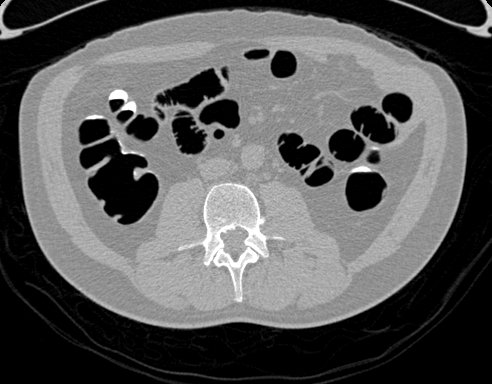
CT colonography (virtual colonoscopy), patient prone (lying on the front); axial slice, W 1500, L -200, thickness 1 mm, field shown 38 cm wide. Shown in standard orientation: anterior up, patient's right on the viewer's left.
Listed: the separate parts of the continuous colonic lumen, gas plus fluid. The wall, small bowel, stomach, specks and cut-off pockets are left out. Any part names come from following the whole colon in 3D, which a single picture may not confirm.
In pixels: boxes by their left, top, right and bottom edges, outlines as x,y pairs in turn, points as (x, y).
Level: about 5 cm above the top of the iliac crests. The open lumen of the colon shows in 6 places.
| Part | Side | Place | Width | Content |
| --- | --- | --- | --- | --- |
| upper cecum or lowest ascending colon | on the patient's right | (l=80, t=120, r=108, b=143) | 1.6 cm | gas-filled; some tagged residue lies along the wall |
| ascending colon | on the patient's right | outline (112,139,117,142,121,154,136,155,145,160,145,166,135,165,132,168,134,181,145,174,152,174,157,181,156,194,148,208,129,223,118,221,123,216,121,213,110,215,104,208,106,201,98,198,89,186,89,179,112,156,107,154,88,167,84,167,80,159,84,149) | 3.0 cm | gas, with bright residue at its wall |
| transverse colon | on the patient's right | (l=110, t=100, r=125, b=111) | 0.7 cm | gas, with bright residue at its wall |
| transverse colon | on the patient's right | (l=117, t=111, r=132, b=121) | 0.7 cm | gas, with bright residue at its wall |
| transverse colon | on the patient's right | (l=127, t=115, r=157, b=139) | 1.6 cm | gas only |
| descending colon | on the patient's left | (l=346, t=167, r=385, b=210) | 2.8 cm | 10% of it is fluid, tagged (870 HU), up to 5 mm deep, fluid at (l=352, t=167, r=372, b=173) |
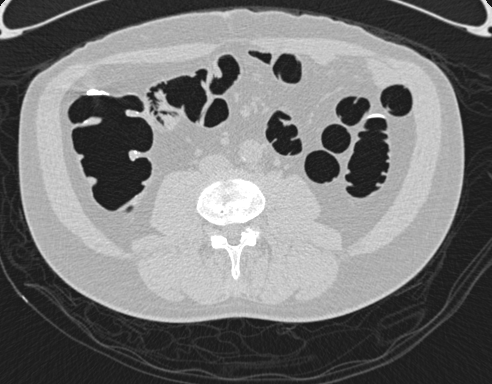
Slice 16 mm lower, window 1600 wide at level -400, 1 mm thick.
2 separate pieces of colon lumen.
| Part | Side | Place | Width | Content |
| --- | --- | --- | --- | --- |
| ascending colon near the cecum | on the patient's right | (l=69, t=89, r=152, b=209) | 3.6 cm | a little fluid, tagged (1860 HU), up to 5 mm deep, fluid at (l=86, t=89, r=108, b=95) |
| descending colon | on the patient's left | (l=346, t=118, r=388, b=196) | 2.6 cm | gas-filled; some tagged residue lies along the wall |
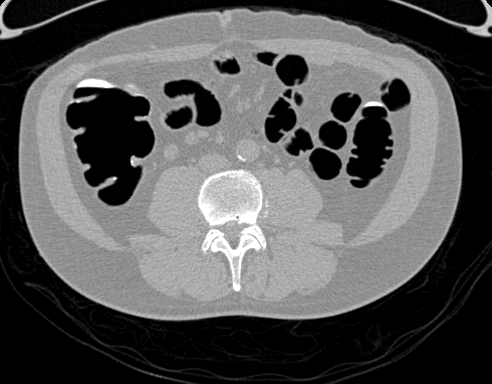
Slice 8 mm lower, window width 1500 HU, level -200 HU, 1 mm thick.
Colon lumen: 2 pieces.
| Part | Side | Place | Width | Content |
| --- | --- | --- | --- | --- |
| ascending colon near the cecum | on the patient's right | outline (88,79,105,81,133,97,137,93,148,102,147,113,134,115,133,120,147,122,153,143,145,155,129,157,129,164,140,167,140,174,129,197,119,204,107,203,99,196,100,190,116,182,116,175,97,185,88,182,85,172,91,164,82,161,74,139,86,127,73,128,67,121,71,104,87,103,99,95,74,97,77,85) | 4.2 cm | fluid fills about 5%, tagged (1150 HU), up to 8 mm deep, fluid at (l=77, t=79, r=114, b=88) |
| descending colon | on the patient's left | outline (368,107,381,107,386,112,386,115,381,118,389,125,390,133,387,138,392,143,384,147,385,150,391,150,391,153,387,158,381,159,383,163,379,165,380,172,360,187,355,186,351,180,363,179,348,173,347,165,350,158,359,157,352,152,358,147,353,140,357,124,366,117,363,115,363,110) | 2.6 cm | gas, with bright residue at its wall |